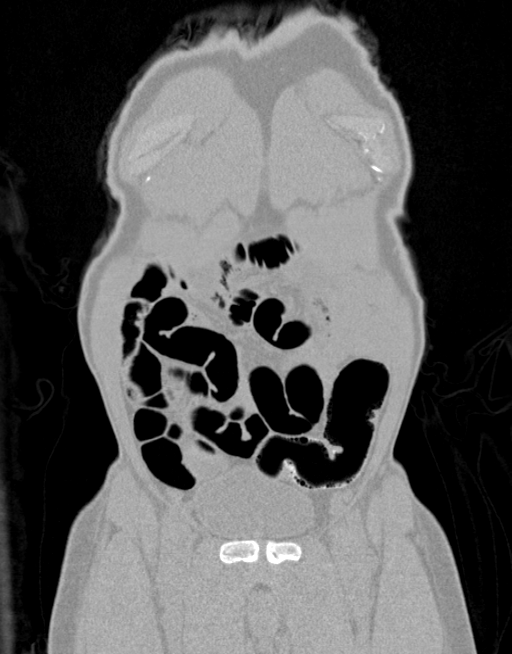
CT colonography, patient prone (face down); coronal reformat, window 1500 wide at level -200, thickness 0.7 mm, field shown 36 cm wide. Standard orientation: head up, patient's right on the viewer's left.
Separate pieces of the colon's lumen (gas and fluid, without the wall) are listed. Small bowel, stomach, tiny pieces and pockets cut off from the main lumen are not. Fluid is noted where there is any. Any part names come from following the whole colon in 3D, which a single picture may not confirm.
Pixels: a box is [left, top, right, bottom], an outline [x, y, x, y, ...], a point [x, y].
2 separate pieces of colon lumen.
1. Colon, near the midline: outline [280, 237, 289, 242, 292, 250, 290, 250, 286, 245, 284, 246, 287, 255, 285, 261, 280, 261, 278, 265, 270, 267, 267, 266, 263, 258, 261, 259, 261, 264, 259, 264, 255, 256, 253, 257, 252, 261, 249, 252, 250, 246, 269, 239, 278, 240]; 1.7 cm wide.
2. Colon, on the patient's left: outline [358, 359, 381, 364, 387, 373, 387, 385, 381, 403, 370, 409, 366, 420, 372, 425, 371, 438, 354, 477, 340, 485, 309, 487, 297, 481, 296, 467, 286, 457, 285, 465, 274, 476, 258, 468, 257, 458, 273, 436, 306, 438, 308, 442, 320, 440, 329, 457, 343, 451, 341, 445, 330, 443, 328, 436, 324, 436, 330, 421, 328, 407, 340, 372]; 3.4 cm wide; gas, with bright residue at its wall.